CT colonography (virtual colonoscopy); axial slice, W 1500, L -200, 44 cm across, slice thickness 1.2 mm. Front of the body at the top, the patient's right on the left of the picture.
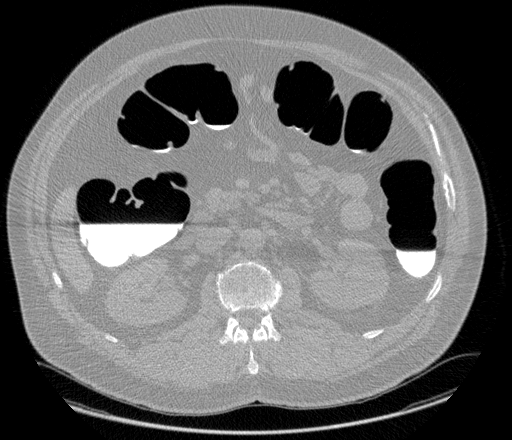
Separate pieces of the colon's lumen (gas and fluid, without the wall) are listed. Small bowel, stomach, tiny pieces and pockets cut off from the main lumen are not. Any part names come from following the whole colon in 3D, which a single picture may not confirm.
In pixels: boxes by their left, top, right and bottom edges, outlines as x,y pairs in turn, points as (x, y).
Position: supine, as the fluid layers on the posterior side.
The slice lies about 8 cm above the iliac crests. 6 separate pieces of colon lumen.
1. Loop of colon, on the patient's right: (l=77, t=173, r=189, b=267); 5.1 cm wide; fluid fills about 45%, contrast-tagged, about 870 HU, up to 40 mm deep, fluid at (l=81, t=221, r=182, b=267).
2. Loop of colon, on the patient's right: outline (138,91,187,126,188,135,183,144,176,147,168,140,166,147,151,148,131,143,122,135,118,121,120,118,125,119,123,107); 3.8 cm wide; gas-filled; some tagged residue lies along the wall.
3. Loop of colon, on the patient's right: outline (199,64,210,64,215,71,223,72,230,84,237,113,227,127,209,127,198,108,192,120,152,95,145,87,147,80,168,68); 3.9 cm wide; a little fluid, tagged (1020 HU), up to 4 mm deep, fluid at (l=208, t=124, r=228, b=128).
4. Loop of colon, on the patient's left: (l=274, t=61, r=342, b=144); 4.4 cm wide; gas-filled, no fluid.
5. Loop of colon, on the patient's left: (l=345, t=92, r=391, b=152); 3.7 cm wide; gas-filled, no fluid.
6. Loop of colon, on the patient's left: (l=381, t=161, r=435, b=276); 4.2 cm wide; fluid fills about 15%, contrast-tagged, about 1000 HU, up to 25 mm deep, fluid at (l=397, t=248, r=434, b=276).